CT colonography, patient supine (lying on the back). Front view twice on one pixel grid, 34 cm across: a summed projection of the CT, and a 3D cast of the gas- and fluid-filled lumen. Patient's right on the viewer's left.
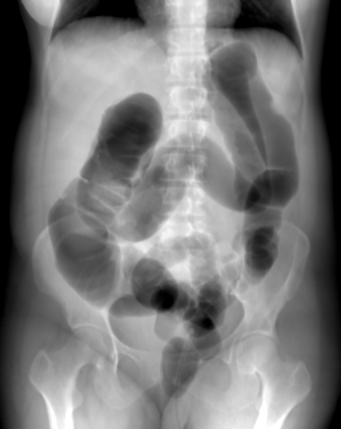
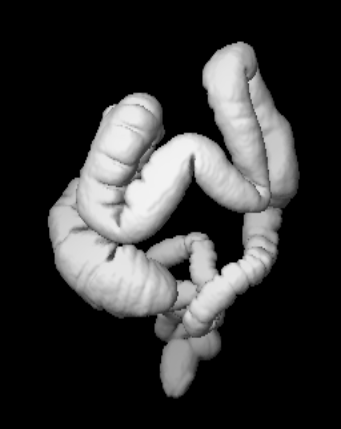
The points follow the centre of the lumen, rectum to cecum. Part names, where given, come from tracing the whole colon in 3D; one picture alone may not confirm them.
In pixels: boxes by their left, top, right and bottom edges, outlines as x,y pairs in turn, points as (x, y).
Rectum: (181, 388) to (197, 353) to (199, 333) to (182, 330).
Upper rectum or lowest sigmoid colon: (182, 330) to (175, 307) to (179, 293).
Sigmoid colon: (179, 293) to (208, 318) to (211, 298) to (176, 297) to (146, 292) to (159, 258) to (191, 244) to (204, 263) to (211, 297) to (201, 328) to (209, 303) to (238, 277) to (254, 267).
Sigmoid-descending junction: (254, 267) to (259, 256) to (260, 228) to (259, 210).
Descending colon: (259, 210) to (277, 189) to (281, 159) to (267, 126) to (246, 92) to (234, 76).
Splenic flexure: (234, 76) to (229, 65) to (229, 100).
Transverse colon: (229, 100) to (244, 137) to (254, 174) to (247, 201) to (218, 177) to (194, 150) to (166, 177) to (148, 212) to (121, 232) to (103, 199) to (110, 161) to (134, 130).
Hepatic flexure: (134, 130) to (137, 118) to (130, 138).
Ascending colon: (130, 138) to (119, 170) to (98, 204) to (82, 236) to (79, 252).
Cecum-ascending junction: (79, 252) to (95, 274).
Cecum: (95, 274) to (130, 282) to (139, 285).
Centerline length 174 cm. Gas 1,980 mL, fluid 150 mL. The largest share of the fluid, 110 mL, is in the ascending colon. The lumen is widest in the cecum (5.3 cm). The splenic flexure is 15 cm and the hepatic flexure 9 cm above the top of the iliac crests. The transverse colon dips 2 cm below the top of the iliac crests.